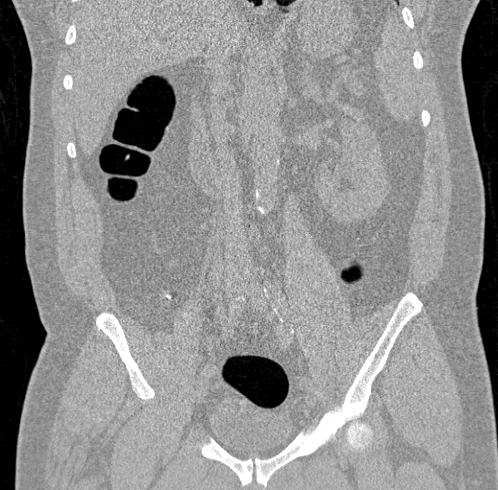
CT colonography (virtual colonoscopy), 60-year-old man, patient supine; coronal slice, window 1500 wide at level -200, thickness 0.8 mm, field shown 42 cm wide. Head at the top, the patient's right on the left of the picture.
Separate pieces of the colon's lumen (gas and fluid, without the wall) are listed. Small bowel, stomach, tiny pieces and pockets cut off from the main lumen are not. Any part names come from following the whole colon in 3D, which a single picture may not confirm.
Positions are pixels; a box gives two corners and an outline is an SVG path.
Colon lumen: 5 pieces.
Ascending colon, on the patient's right, at x1=100 y1=145 x2=149 y2=175: 2.4 cm wide, no fluid. Ascending colon, on the patient's right, at x1=108 y1=177 x2=136 y2=199: 1.8 cm wide, gas only. Right colic (hepatic) flexure running into the ascending colon, on the patient's right, at outline M151 76L162 78L171 87L174 105L160 140L150 151L119 141L113 137V132L118 114L123 108L134 112L140 110L128 104V98L138 84Z: 3.2 cm wide, filled with gas. Rectosigmoid region, near the midline, at x1=223 y1=356 x2=288 y2=407: 3.7 cm wide, gas only. Sigmoid-descending junction, on the patient's left, at x1=342 y1=267 x2=360 y2=281: 1.0 cm wide, gas only.